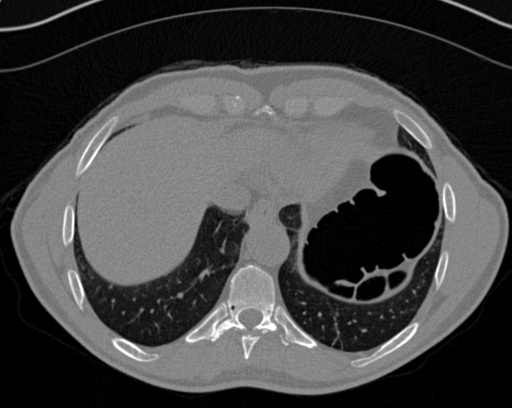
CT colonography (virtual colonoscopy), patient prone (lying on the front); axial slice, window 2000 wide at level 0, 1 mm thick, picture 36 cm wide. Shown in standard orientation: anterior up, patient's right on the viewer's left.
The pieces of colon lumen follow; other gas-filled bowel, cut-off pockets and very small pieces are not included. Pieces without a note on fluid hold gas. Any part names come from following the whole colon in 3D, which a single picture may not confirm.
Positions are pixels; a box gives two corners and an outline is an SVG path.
The slice lies about 20 cm above the iliac crests. The open lumen of the colon shows in 3 places.
Loop of colon, on the patient's left, at outline M388 155L413 159L432 180L438 210L430 238L413 257L402 252L403 260L395 266L380 268L376 264L370 271L361 266L358 281H333L336 286L352 287L351 296L332 292L306 270L303 251L309 244L308 235L325 215L337 213L340 204L354 205L353 198L358 192L369 189L377 197L384 196L386 190L371 180V168Z: 4.8 cm wide. Loop of colon, on the patient's left, at x1=356 y1=277 x2=384 y2=299: 1.3 cm wide. Loop of colon, on the patient's left, at x1=389 y1=271 x2=405 y2=287: 0.8 cm wide.
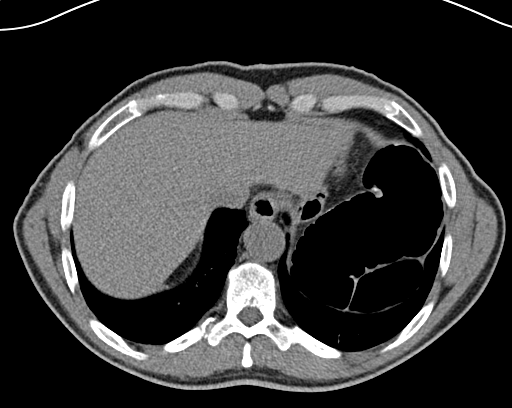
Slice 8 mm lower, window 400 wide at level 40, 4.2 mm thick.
2 separate pieces of colon lumen.
Loop of colon, on the patient's left, at outline M389 147L413 150L434 173L441 216L431 243L422 253L401 254L371 266L364 264L362 272L348 273L346 277L352 282L345 306L312 296L299 286L292 272L300 240L308 228L342 204L361 195L370 194L376 200L385 195L374 180L366 184L364 175L376 155Z: 4.7 cm wide, gas-filled; some tagged residue lies along the wall. Loop of colon, on the patient's left, at outline M405 262L416 264L420 271L418 281L409 293L378 308L366 310L352 306L362 278Z: 2.4 cm wide.
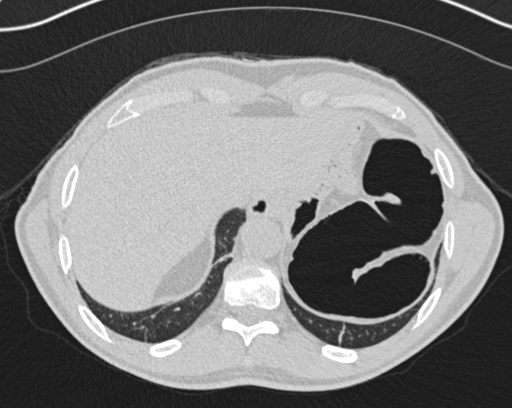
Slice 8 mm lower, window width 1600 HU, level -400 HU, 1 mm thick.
One piece of colon lumen.
Loop of colon, on the patient's left, at outline M379 140L408 141L419 149L431 165L429 173L438 177L442 212L422 243L382 250L362 266L354 267L350 277L355 284L359 277L394 258L418 254L428 262L424 287L411 302L381 316L315 309L300 297L289 279L293 253L304 235L321 220L356 202L367 204L387 222L375 202L402 203L390 191L377 195L364 188V169Z: 4.2 cm wide.